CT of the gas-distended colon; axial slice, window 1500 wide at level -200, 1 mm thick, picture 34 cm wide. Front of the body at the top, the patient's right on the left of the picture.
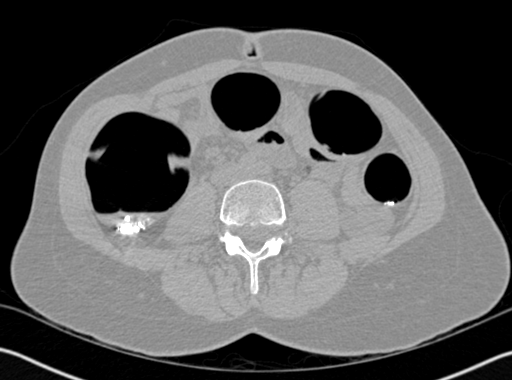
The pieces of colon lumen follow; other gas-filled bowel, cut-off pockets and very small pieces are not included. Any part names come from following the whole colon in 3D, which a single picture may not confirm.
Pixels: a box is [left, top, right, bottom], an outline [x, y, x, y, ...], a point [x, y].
Position: supine (face up), as the fluid layers on the back side.
Height: about 1 cm above the top of the iliac crests. The open lumen of the colon shows in 4 places.
Ascending colon near the cecum, on the patient's right, at [86, 113, 189, 236]: 5.3 cm wide, about 10% fluid, tagged bright, near 300 HU, up to 17 mm deep, fluid at [97, 211, 159, 236]. Transverse colon, near the midline, at [211, 73, 279, 130]: 3.8 cm wide, gas-filled, no fluid. Transverse colon, on the patient's left, at [309, 91, 381, 153]: 3.7 cm wide, filled with gas. Descending colon, on the patient's left, at [365, 154, 410, 201]: 2.9 cm wide, gas only.
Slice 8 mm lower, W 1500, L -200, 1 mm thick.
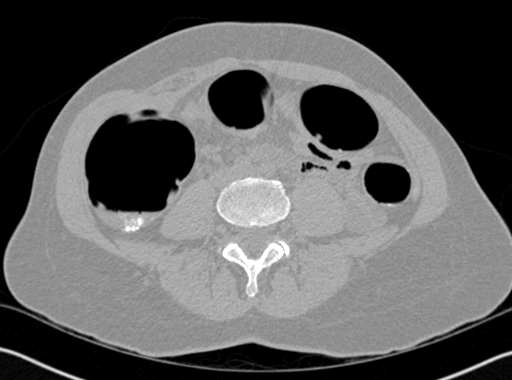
4 separate pieces of colon lumen.
Ascending colon near the cecum, on the patient's right, at [86, 115, 194, 232]: 6.0 cm wide, about 10% fluid, near 120 HU, up to 15 mm deep, fluid at [111, 210, 162, 232]. Transverse colon, near the midline, at [209, 70, 266, 128]: 3.4 cm wide, gas-filled, no fluid. Transverse colon, on the patient's left, at [301, 85, 377, 149]: 3.6 cm wide, no fluid. Descending colon, on the patient's left, at [365, 163, 409, 201]: 2.5 cm wide, gas-filled, no fluid.
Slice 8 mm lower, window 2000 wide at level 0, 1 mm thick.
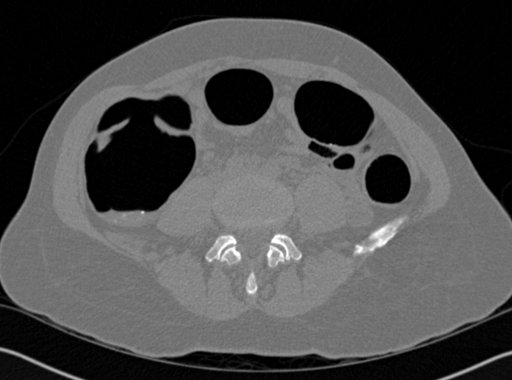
4 separate pieces of colon lumen.
Ascending colon near the cecum, on the patient's right, at [85, 96, 194, 224]: 5.4 cm wide, fluid fills about 5%, not tagged, about 40 HU, up to 11 mm deep, fluid at [99, 208, 156, 224]. Transverse colon, near the midline, at [205, 69, 272, 124]: 3.7 cm wide, gas-filled, no fluid. Transverse colon, on the patient's left, at [295, 81, 373, 145]: 3.9 cm wide, filled with gas. Junction of the sigmoid and descending colon, on the patient's left, at [366, 155, 409, 202]: 2.9 cm wide, gas only.